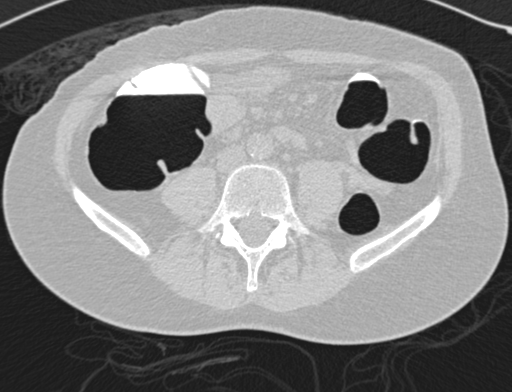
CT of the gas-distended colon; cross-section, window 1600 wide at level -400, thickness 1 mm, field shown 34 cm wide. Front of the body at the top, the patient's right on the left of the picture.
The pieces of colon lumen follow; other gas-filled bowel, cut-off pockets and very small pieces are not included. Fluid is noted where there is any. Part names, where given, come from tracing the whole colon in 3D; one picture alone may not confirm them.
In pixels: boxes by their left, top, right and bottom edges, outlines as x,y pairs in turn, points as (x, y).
Position: prone (lying on the front), as the fluid layers on the front side.
Level: about 1 cm below the top of the iliac crests. Colon lumen: 4 pieces.
1. Stretch from the ascending colon to the cecum, on the patient's right: (l=89, t=63, r=210, b=189); 5.6 cm wide; about 20% fluid, contrast-tagged, about 770 HU, up to 23 mm deep, fluid at (l=117, t=63, r=203, b=97).
2. Transverse colon, on the patient's left: (l=337, t=73, r=386, b=127); 2.7 cm wide; about 10% fluid, tagged (920 HU), up to 7 mm deep, fluid at (l=351, t=73, r=376, b=83).
3. Sigmoid colon, on the patient's left: (l=339, t=194, r=378, b=234); 2.3 cm wide.
4. Transverse colon, on the patient's left: (l=359, t=120, r=429, b=182); 3.1 cm wide.
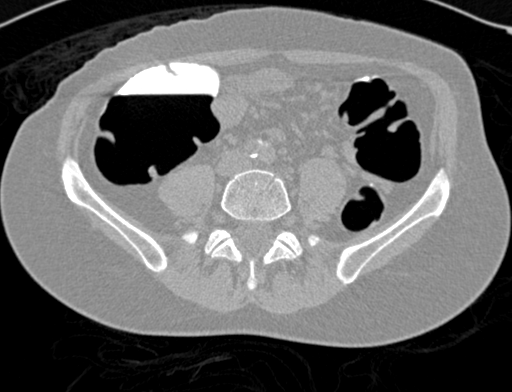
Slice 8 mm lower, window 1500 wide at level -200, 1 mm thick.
The open lumen of the colon shows in 4 places.
1. Stretch from the ascending colon to the cecum, on the patient's right: (l=95, t=62, r=219, b=184); 5.7 cm wide; about 25% fluid, contrast-tagged, about 730 HU, up to 23 mm deep, fluid at (l=117, t=62, r=215, b=96).
2. Transverse colon, on the patient's left: outline (362,77,370,78,370,83,375,79,382,80,387,90,393,92,394,95,384,105,374,109,359,122,350,124,348,112,344,110,341,115,339,109,349,97,352,86,358,83); 2.1 cm wide; 5% of it is fluid, tagged (620 HU), up to 4 mm deep, fluid at (l=359, t=77, r=370, b=82).
3. Sigmoid colon, on the patient's left: outline (365,187,370,188,375,192,382,204,382,209,378,218,374,218,363,228,353,230,343,223,342,213,345,206,350,201,363,201,365,199,365,196,360,191); 1.9 cm wide.
4. Transverse colon, on the patient's left: (l=355, t=101, r=419, b=181); 3.1 cm wide.
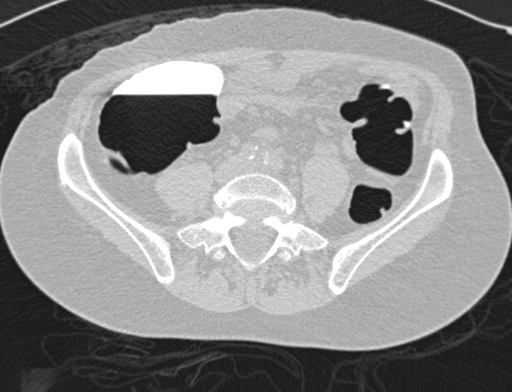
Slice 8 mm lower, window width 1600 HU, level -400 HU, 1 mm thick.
3 separate pieces of colon lumen.
1. Stretch from the ascending colon to the cecum, on the patient's right: (l=99, t=62, r=219, b=173); 5.7 cm wide; 30% of it is fluid, tagged bright, near 740 HU, up to 23 mm deep, fluid at (l=113, t=62, r=217, b=96).
2. Transverse colon, on the patient's left: (l=341, t=85, r=411, b=174); 2.8 cm wide.
3. Sigmoid colon, on the patient's left: (l=349, t=186, r=390, b=222); 1.9 cm wide.